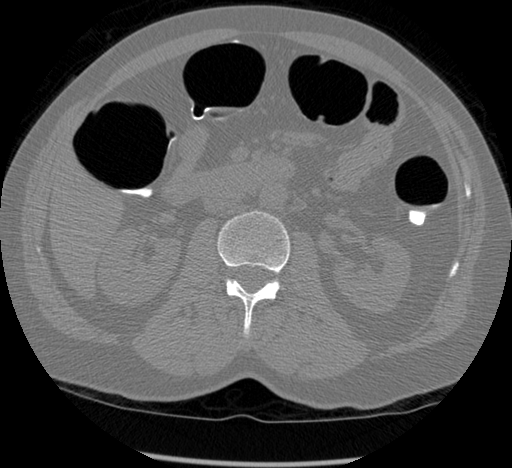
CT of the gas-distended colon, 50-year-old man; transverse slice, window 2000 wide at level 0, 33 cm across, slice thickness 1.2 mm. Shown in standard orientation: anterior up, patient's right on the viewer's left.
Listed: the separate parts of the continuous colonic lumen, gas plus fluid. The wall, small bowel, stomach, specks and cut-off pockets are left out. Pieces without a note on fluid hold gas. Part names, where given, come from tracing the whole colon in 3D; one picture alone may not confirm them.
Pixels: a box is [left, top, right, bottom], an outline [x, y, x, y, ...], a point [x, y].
Position: supine, as the fluid layers on the posterior side.
The slice lies about 8 cm above the iliac crests. 4 separate pieces of colon lumen.
1. Ascending colon, on the patient's right: [73, 102, 168, 195]; 5.2 cm wide; a little fluid, tagged (1130 HU), up to 6 mm deep, fluid at [121, 186, 149, 195].
2. Transverse colon, near the midline: [183, 44, 264, 116]; 3.9 cm wide; gas, with bright residue at its wall.
3. Transverse colon, on the patient's left: [289, 56, 366, 124]; 3.5 cm wide.
4. Descending colon, on the patient's left: [396, 156, 446, 222]; 3.0 cm wide; fluid fills about 15%, contrast-tagged, about 1290 HU, up to 12 mm deep, fluid at [408, 204, 438, 222].